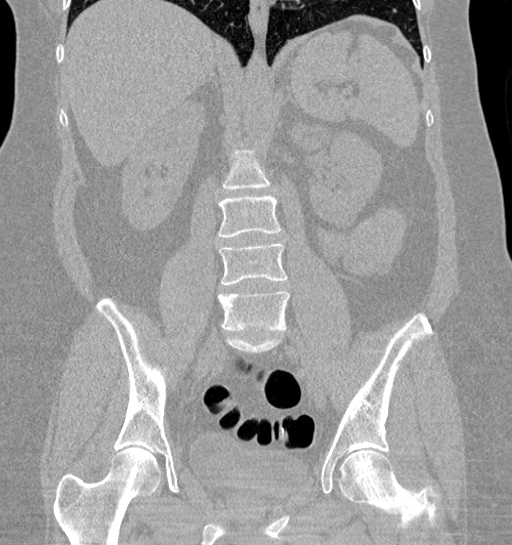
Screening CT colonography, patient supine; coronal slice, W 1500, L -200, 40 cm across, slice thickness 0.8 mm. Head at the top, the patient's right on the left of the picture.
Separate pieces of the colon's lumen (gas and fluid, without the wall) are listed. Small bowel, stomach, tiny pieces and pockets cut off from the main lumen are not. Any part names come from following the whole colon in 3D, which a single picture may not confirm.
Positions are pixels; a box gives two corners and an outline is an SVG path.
Colon lumen: 5 pieces.
| Part | Side | Place | Width | Content |
| --- | --- | --- | --- | --- |
| sigmoid colon | on the patient's right | outline M218 386L224 388L228 392V394L225 398L217 403L215 402L213 406L209 407L204 400L206 392L208 389Z | 1.2 cm | gas-filled, no fluid |
| sigmoid colon | near the midline | x1=220 y1=410 x2=239 y2=427 | 1.0 cm | gas only |
| sigmoid colon | near the midline | x1=238 y1=420 x2=270 y2=444 | 1.2 cm | gas-filled, no fluid |
| upper rectum or lowest sigmoid colon | near the midline | x1=265 y1=371 x2=300 y2=407 | 2.6 cm | gas-filled, no fluid |
| sigmoid colon | on the patient's left | x1=283 y1=415 x2=313 y2=447 | 1.9 cm | gas only |